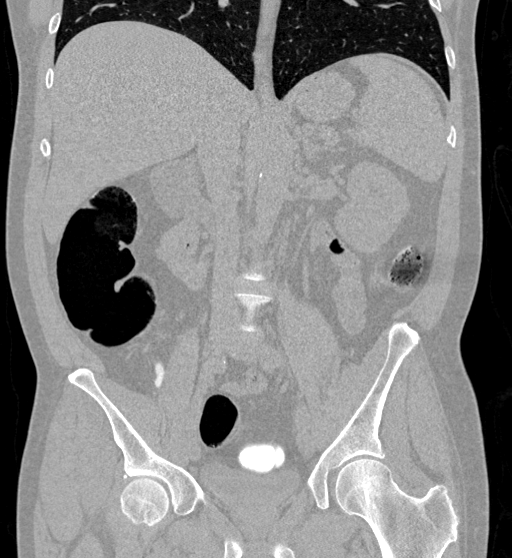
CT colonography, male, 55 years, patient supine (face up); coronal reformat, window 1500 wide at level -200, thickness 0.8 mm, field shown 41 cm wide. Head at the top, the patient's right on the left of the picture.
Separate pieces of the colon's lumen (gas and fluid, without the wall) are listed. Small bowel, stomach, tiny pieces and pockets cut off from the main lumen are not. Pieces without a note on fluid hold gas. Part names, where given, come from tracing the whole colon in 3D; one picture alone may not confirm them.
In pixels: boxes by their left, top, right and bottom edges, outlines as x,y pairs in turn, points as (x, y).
4 separate pieces of colon lumen.
1. Colonic loop, on the patient's right: outline (109,188,115,188,110,192,116,196,120,192,125,198,129,196,135,207,132,239,129,243,117,240,117,249,127,249,134,264,126,275,113,282,113,290,118,292,129,279,140,279,151,289,152,293,148,289,146,293,154,304,145,325,127,340,113,345,96,341,91,327,83,329,73,324,60,297,57,274,61,241,69,221,81,209,96,210,91,201,96,196,101,199,100,194); 5.0 cm wide.
2. Colonic loop, near the midline: (l=200, t=395, r=236, b=445); 2.6 cm wide.
3. Colonic loop, near the midline: (l=239, t=444, r=283, b=471); 2.2 cm wide; fluid-filled, almost no gas, contrast-tagged, about 890 HU.
4. Colonic loop, on the patient's left: (l=390, t=251, r=420, b=285); 2.1 cm wide; part gas, part fluid.